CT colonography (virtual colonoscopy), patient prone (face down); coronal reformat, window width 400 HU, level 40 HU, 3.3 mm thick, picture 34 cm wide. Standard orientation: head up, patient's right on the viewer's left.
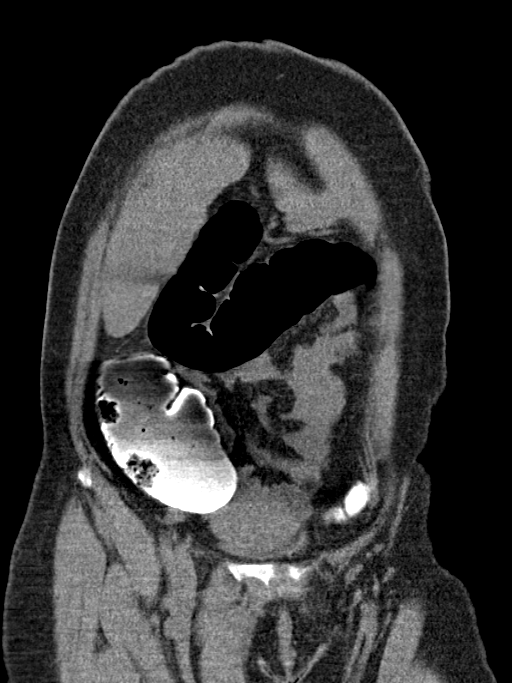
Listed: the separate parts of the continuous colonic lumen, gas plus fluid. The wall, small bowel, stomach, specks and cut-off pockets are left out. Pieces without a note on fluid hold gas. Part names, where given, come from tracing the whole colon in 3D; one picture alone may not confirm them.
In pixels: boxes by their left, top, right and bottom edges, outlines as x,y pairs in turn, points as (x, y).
3 separate pieces of colon lumen.
1. Cecum near the ascending colon, on the patient's right: (l=99, t=355, r=235, b=512); 5.6 cm wide; filled with fluid, tagged (400 HU).
2. Transverse colon, across the midline: outline (237,204,254,214,258,237,244,258,226,259,235,269,221,288,212,291,200,283,193,284,212,297,213,308,208,317,191,320,187,325,190,330,201,326,213,338,212,322,223,304,232,300,242,274,258,265,269,267,276,254,302,243,318,241,331,247,352,248,368,262,369,275,330,291,257,354,220,369,190,366,154,343,151,320,164,292,181,275,203,230,227,206); 4.4 cm wide.
3. Sigmoid colon, on the patient's left: (l=349, t=492, r=361, b=508); 0.8 cm wide; fluid-filled, almost no gas, contrast-tagged, about 950 HU.